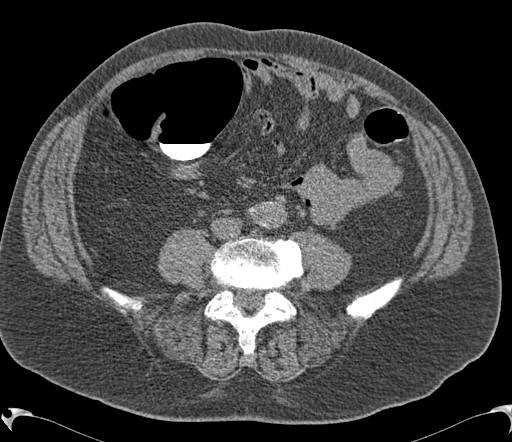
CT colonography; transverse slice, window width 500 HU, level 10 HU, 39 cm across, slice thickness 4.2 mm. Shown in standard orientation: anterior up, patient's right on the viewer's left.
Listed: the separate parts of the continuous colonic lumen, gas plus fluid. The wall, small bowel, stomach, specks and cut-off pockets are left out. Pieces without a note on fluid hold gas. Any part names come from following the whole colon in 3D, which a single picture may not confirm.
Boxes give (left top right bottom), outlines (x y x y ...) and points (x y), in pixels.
Patient supine: fluid settles along the back wall.
Height: at the iliac crests. 2 separate pieces of colon lumen.
| Part | Side | Place | Width | Content |
| --- | --- | --- | --- | --- |
| cecum near the ascending colon | on the patient's right | (112 59 241 159) | 5.4 cm | fluid fills about 10%, tagged (880 HU), up to 14 mm deep, fluid at (160 141 209 159) |
| sigmoid-descending junction | on the patient's left | (366 110 405 142) | 2.3 cm | gas |